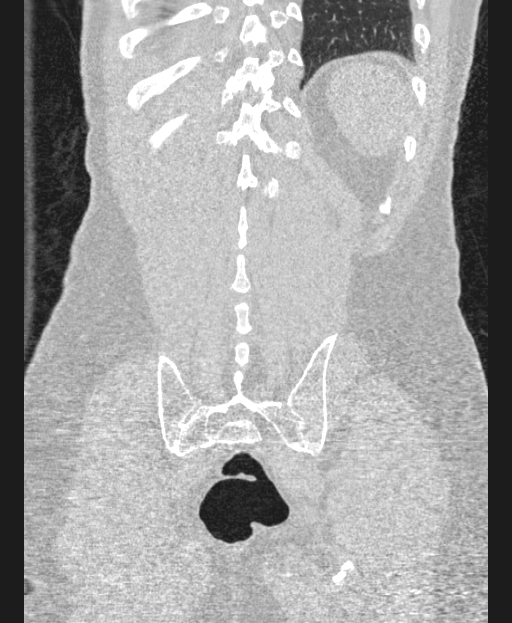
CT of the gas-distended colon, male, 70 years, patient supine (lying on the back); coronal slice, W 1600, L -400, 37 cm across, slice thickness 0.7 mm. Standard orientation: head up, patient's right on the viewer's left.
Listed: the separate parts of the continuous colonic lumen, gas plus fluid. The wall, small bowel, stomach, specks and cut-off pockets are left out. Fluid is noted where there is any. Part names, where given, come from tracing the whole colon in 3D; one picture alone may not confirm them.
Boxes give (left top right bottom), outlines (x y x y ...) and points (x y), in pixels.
Colon lumen: one piece.
Rectum, near the midline, at outline (237 454 247 454 259 464 288 510 286 517 276 524 251 520 251 532 247 537 227 542 210 532 200 517 200 509 207 493 219 481 257 480 243 471 224 474 223 467): 3.7 cm wide.